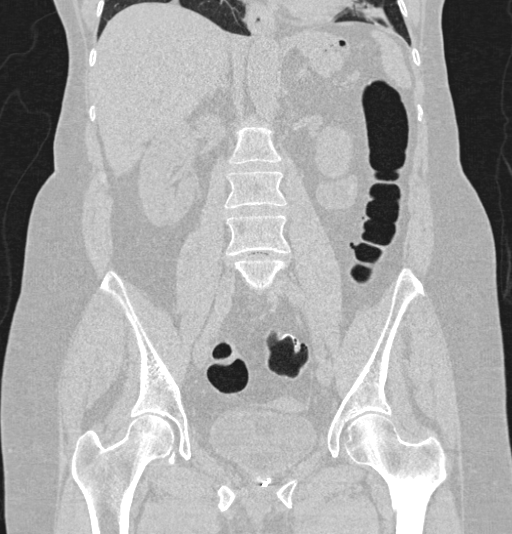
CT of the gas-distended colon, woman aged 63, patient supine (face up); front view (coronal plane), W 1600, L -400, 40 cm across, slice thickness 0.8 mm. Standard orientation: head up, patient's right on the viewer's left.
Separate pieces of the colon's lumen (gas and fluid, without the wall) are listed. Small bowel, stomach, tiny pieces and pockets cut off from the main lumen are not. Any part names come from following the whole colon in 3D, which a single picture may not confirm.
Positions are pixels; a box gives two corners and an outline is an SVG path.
7 separate pieces of colon lumen.
Sigmoid colon, near the midline, at x1=208 y1=360 x2=247 y2=392: 2.1 cm wide, gas-filled, no fluid. Sigmoid colon, on the patient's right, at x1=213 y1=343 x2=230 y2=358: 1.1 cm wide, gas-filled, no fluid. Sigmoid colon, near the midline, at x1=267 y1=335 x2=306 y2=375: 2.0 cm wide, gas-filled; some tagged residue lies along the wall. Descending colon near the sigmoid colon, on the patient's left, at outline M351 243L355 247L360 244H365L377 248L380 252L378 256L372 261L361 260L356 256L355 249L352 247Z: 1.2 cm wide, no fluid. Sigmoid-descending junction, on the patient's left, at x1=352 y1=265 x2=369 y2=280: 1.1 cm wide, gas-filled, no fluid. Descending colon running into the splenic flexure, on the patient's left, at x1=363 y1=81 x2=407 y2=179: 3.1 cm wide, gas only. Descending colon, on the patient's left, at x1=363 y1=183 x2=399 y2=244: 2.2 cm wide, no fluid.